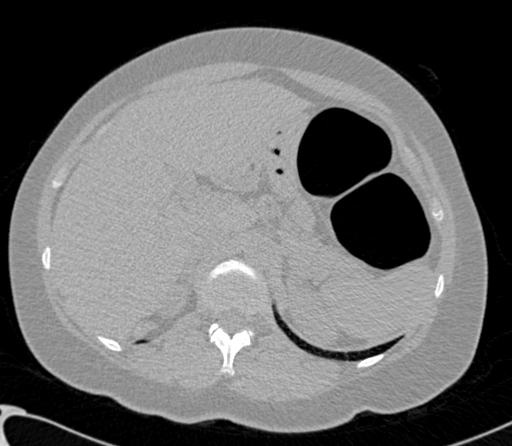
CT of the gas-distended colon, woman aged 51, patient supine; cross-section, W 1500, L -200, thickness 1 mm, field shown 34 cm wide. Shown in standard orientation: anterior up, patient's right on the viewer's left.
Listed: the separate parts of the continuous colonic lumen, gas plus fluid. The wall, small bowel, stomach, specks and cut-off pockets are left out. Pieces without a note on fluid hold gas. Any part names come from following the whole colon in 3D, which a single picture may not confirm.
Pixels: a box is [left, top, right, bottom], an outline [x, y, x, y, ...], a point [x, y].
Level: about 13 cm above the top of the iliac crests. 2 separate pieces of colon lumen.
1. Colonic loop, on the patient's left: [297, 108, 390, 195]; 5.0 cm wide.
2. Colonic loop, on the patient's left: [331, 173, 429, 268]; 5.5 cm wide.
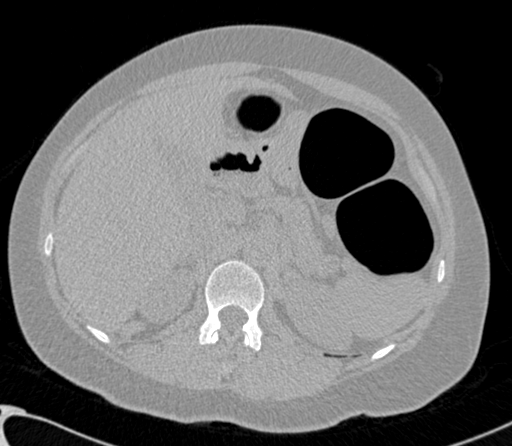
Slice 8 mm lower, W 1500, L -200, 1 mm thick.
3 separate pieces of colon lumen.
1. Colonic loop, near the midline: [238, 96, 279, 130]; 2.2 cm wide.
2. Colonic loop, on the patient's left: [300, 109, 393, 197]; 5.2 cm wide.
3. Colonic loop, on the patient's left: [336, 180, 432, 274]; 5.6 cm wide.
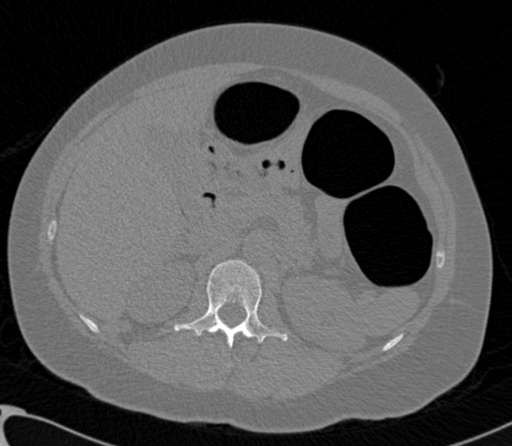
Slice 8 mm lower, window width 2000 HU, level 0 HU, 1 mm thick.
3 separate pieces of colon lumen.
1. Colonic loop, near the midline: [215, 83, 298, 143]; 4.0 cm wide.
2. Colonic loop, on the patient's left: [302, 110, 393, 197]; 5.4 cm wide.
3. Colonic loop, on the patient's left: [344, 186, 431, 285]; 5.2 cm wide.